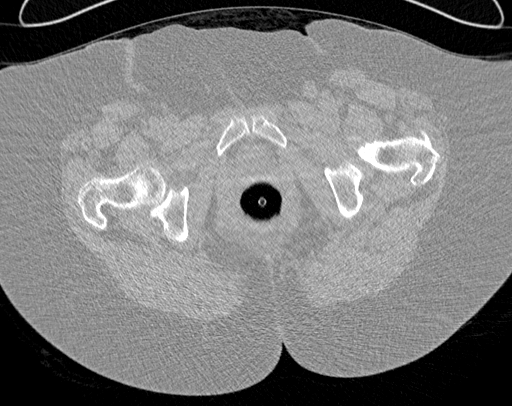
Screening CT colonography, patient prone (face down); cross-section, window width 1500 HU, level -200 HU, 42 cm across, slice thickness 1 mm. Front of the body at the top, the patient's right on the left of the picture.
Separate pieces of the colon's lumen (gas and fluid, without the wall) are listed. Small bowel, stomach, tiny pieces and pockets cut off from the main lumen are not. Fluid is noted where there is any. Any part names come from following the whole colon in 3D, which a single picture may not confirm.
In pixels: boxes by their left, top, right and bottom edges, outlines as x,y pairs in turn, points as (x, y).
Level: about 15 cm below the iliac crests. One piece of colon lumen.
1. Loop of colon, near the midline: (l=241, t=184, r=280, b=218); 2.8 cm wide.